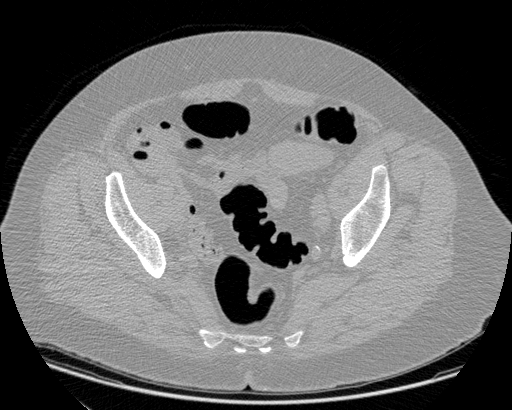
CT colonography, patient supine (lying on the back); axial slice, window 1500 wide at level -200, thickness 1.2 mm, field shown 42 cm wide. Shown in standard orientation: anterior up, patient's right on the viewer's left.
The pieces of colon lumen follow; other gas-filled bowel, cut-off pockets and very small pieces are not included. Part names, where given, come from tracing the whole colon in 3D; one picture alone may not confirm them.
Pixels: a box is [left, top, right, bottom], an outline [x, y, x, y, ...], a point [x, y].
Level: about 12 cm below the iliac crests. Colon lumen: 6 pieces.
Transverse colon, on the patient's right, at [183, 102, 248, 137]: 2.9 cm wide, filled with gas. Transverse colon, on the patient's right, at [187, 139, 201, 147]: 0.7 cm wide, filled with gas. Rectum near the sigmoid colon, near the midline, at outline [229, 257, 243, 261, 248, 267, 245, 297, 250, 305, 256, 304, 264, 292, 269, 290, 272, 292, 272, 301, 262, 318, 240, 323, 232, 321, 224, 312, 218, 299, 215, 279, 220, 265]: 2.6 cm wide, gas only. Sigmoid colon, near the midline, at outline [248, 185, 265, 197, 265, 205, 256, 209, 259, 213, 266, 213, 258, 220, 261, 226, 269, 221, 274, 225, 275, 230, 269, 241, 274, 244, 280, 233, 288, 233, 293, 246, 302, 243, 306, 247, 307, 252, 300, 254, 297, 263, 289, 258, 284, 267, 270, 264, 257, 255, 261, 246, 259, 243, 249, 250, 240, 242, 240, 232, 233, 225, 235, 214, 232, 211, 226, 213, 220, 201, 236, 187]: 2.5 cm wide, no fluid. Sigmoid colon, on the patient's left, at [305, 117, 310, 133]: 0.5 cm wide, gas only. Sigmoid colon, on the patient's left, at [317, 107, 355, 142]: 2.2 cm wide, gas only.
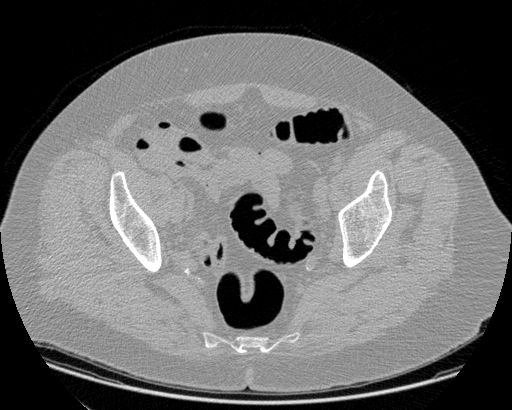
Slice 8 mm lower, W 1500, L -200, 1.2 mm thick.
The open lumen of the colon shows in 5 places.
Transverse colon, on the patient's right, at [201, 113, 224, 128]: 1.2 cm wide, gas-filled, no fluid. Rectum near the sigmoid colon, near the midline, at [217, 271, 282, 327]: 2.4 cm wide, gas-filled, no fluid. Sigmoid colon, near the midline, at outline [247, 194, 256, 194, 261, 198, 261, 202, 253, 204, 251, 209, 263, 210, 265, 213, 253, 223, 259, 226, 270, 219, 274, 224, 274, 230, 266, 238, 269, 247, 274, 245, 280, 231, 288, 233, 287, 247, 290, 250, 295, 247, 296, 240, 304, 231, 313, 237, 313, 240, 305, 237, 301, 239, 304, 245, 311, 247, 304, 257, 293, 262, 275, 261, 265, 257, 254, 247, 246, 245, 239, 237, 239, 232, 234, 229, 233, 218, 230, 216, 237, 202]: 1.8 cm wide, no fluid. Sigmoid colon, near the midline, at [276, 122, 289, 139]: 1.0 cm wide, gas only. Sigmoid colon, on the patient's left, at [293, 109, 343, 142]: 2.5 cm wide, filled with gas.
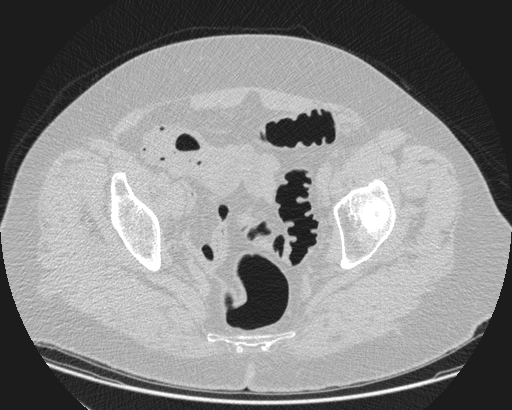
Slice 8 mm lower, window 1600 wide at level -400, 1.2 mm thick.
Colon lumen: 4 pieces.
Rectum near the sigmoid colon, near the midline, at [227, 255, 287, 328]: 3.4 cm wide, filled with gas. Sigmoid colon, on the patient's left, at [266, 110, 334, 146]: 2.1 cm wide, filled with gas. Sigmoid colon, near the midline, at [274, 236, 283, 255]: 0.7 cm wide, gas only. Sigmoid colon, on the patient's left, at outline [293, 171, 303, 171, 304, 176, 310, 180, 309, 183, 302, 183, 302, 186, 307, 188, 307, 195, 298, 195, 295, 201, 298, 204, 308, 202, 310, 208, 303, 215, 305, 217, 312, 215, 311, 219, 317, 222, 316, 227, 309, 229, 312, 234, 316, 235, 315, 243, 306, 248, 306, 252, 295, 264, 290, 259, 293, 247, 290, 243, 294, 243, 297, 237, 289, 234, 288, 231, 295, 223, 290, 219, 283, 220, 279, 213, 281, 204, 276, 200, 279, 187, 289, 182, 285, 177, 286, 174]: 1.6 cm wide, gas-filled, no fluid.